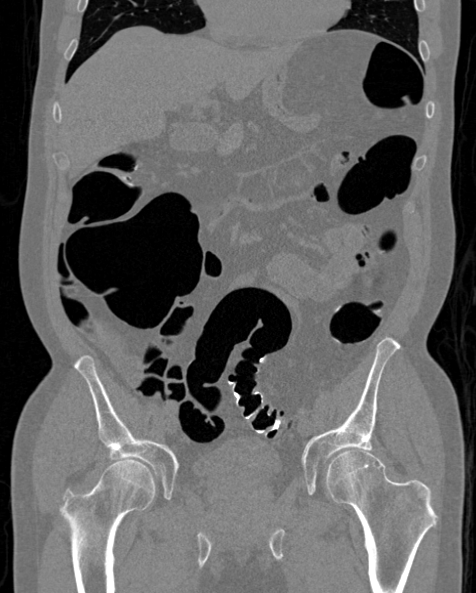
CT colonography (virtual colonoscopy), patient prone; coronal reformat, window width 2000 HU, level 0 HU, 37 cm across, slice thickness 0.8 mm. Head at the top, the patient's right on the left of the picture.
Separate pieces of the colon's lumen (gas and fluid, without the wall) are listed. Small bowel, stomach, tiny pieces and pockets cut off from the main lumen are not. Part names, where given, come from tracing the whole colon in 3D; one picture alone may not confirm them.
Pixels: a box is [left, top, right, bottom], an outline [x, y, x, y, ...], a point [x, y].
9 separate pieces of colon lumen.
1. Loop of colon, on the patient's right: outline [167, 193, 182, 196, 197, 218, 196, 240, 202, 255, 198, 281, 188, 293, 174, 297, 158, 324, 137, 327, 121, 319, 107, 303, 105, 296, 116, 292, 117, 287, 96, 292, 76, 277, 66, 257, 66, 244, 75, 231, 126, 221]; 7.0 cm wide; filled with gas.
2. Loop of colon, on the patient's right: [68, 172, 139, 223]; 3.7 cm wide; gas, with bright residue at its wall.
3. Loop of colon, on the patient's right: [99, 154, 134, 170]; 1.1 cm wide; gas-filled, no fluid.
4. Loop of colon, across the midline: outline [245, 288, 266, 291, 281, 301, 289, 313, 291, 328, 284, 345, 251, 363, 256, 371, 252, 374, 255, 384, 250, 394, 256, 392, 260, 397, 260, 403, 248, 414, 251, 418, 245, 417, 245, 407, 239, 404, 239, 393, 235, 390, 237, 381, 229, 376, 236, 376, 237, 365, 247, 360, 242, 353, 253, 347, 250, 339, 264, 325, 261, 318, 245, 339, 232, 346, 218, 378, 202, 383, 204, 388, 215, 387, 219, 391, 212, 410, 191, 393, 187, 381, 188, 368, 196, 358, 197, 342, 211, 313, 228, 294]; 3.3 cm wide; gas, with bright residue at its wall.
5. Loop of colon, near the midline: outline [266, 406, 267, 410, 265, 412, 268, 417, 271, 417, 272, 413, 275, 410, 275, 417, 273, 423, 267, 425, 263, 429, 257, 429, 254, 427, 252, 422, 256, 419, 257, 415, 262, 410, 265, 409, 264, 408]; 1.1 cm wide; gas-filled; some tagged residue lies along the wall.
6. Loop of colon, on the patient's left: [330, 302, 381, 342]; 3.0 cm wide; gas-filled; some tagged residue lies along the wall.
7. Loop of colon, on the patient's left: outline [396, 135, 408, 137, 415, 143, 405, 189, 391, 198, 384, 196, 378, 204, 365, 211, 349, 213, 342, 209, 338, 193, 347, 173, 360, 162, 360, 157, 363, 161, 366, 159, 371, 147]; 3.7 cm wide; gas-filled, no fluid.
8. Loop of colon, on the patient's left: [363, 42, 422, 107]; 3.8 cm wide; gas only.
9. Loop of colon, on the patient's left: [381, 232, 394, 249]; 0.9 cm wide; gas-filled, no fluid.